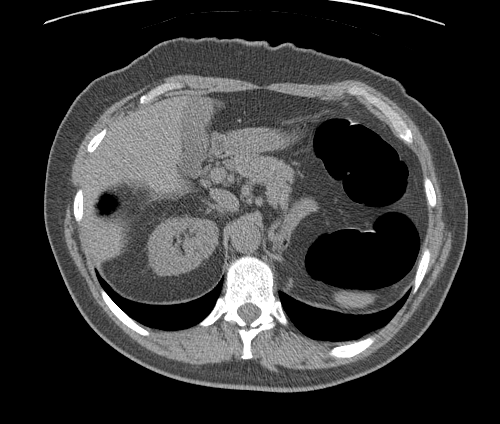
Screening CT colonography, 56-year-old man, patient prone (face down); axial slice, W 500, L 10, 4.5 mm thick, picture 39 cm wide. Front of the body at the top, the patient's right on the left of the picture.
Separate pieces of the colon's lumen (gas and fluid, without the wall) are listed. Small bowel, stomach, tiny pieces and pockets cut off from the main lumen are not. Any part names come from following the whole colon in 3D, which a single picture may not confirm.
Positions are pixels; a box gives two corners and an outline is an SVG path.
Level: about 17 cm above the iliac crests. 2 separate pieces of colon lumen.
| Part | Side | Place | Width | Content |
| --- | --- | --- | --- | --- |
| descending colon | on the patient's left | x1=307 y1=215 x2=418 y2=287 | 4.3 cm | gas-filled, no fluid |
| transverse colon near the splenic flexure | on the patient's left | outline M333 120L347 122L343 134L352 126L364 127L396 153L394 165L398 167L401 163L407 172L400 194L380 204H370L364 198L357 201L348 194L344 180L352 172L347 169L340 177L333 175L315 149L318 130Z | 3.7 cm | gas only |